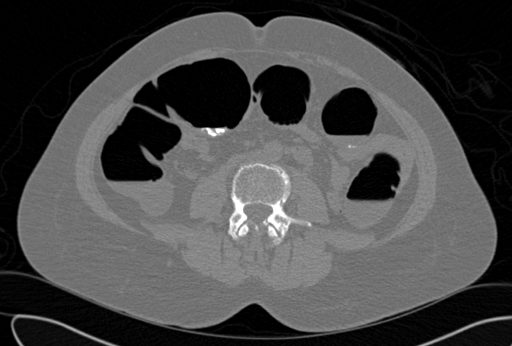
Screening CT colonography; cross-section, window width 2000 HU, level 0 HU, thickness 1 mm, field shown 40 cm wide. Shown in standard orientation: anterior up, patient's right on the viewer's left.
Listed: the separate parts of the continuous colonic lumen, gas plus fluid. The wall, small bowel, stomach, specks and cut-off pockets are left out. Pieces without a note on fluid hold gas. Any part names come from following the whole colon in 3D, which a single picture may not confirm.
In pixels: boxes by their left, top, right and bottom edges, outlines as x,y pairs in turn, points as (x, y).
The fluid lies against the back wall of the bowel, so the patient is supine.
Height: about 2 cm above the top of the iliac crests. The open lumen of the colon shows in 5 places.
1. Ascending colon near the cecum, on the patient's right: outline (134,107,175,125,180,131,179,139,161,153,160,159,142,144,138,145,144,158,160,169,159,179,172,183,172,203,161,217,147,215,139,202,114,192,107,184,102,165,108,137); 3.5 cm wide; fluid fills about 30%, untagged (20 HU), up to 31 mm deep, fluid at (l=107, t=178, r=172, b=217).
2. Cecum, on the patient's right: outline (216,58,235,63,249,86,246,109,237,124,226,131,211,135,166,103,168,116,134,101,147,83,151,82,156,89,158,78,166,72); 5.5 cm wide; under 5% fluid, contrast-tagged, about 820 HU, up to 8 mm deep, fluid at (l=199, t=126, r=229, b=135).
3. Transverse colon, near the midline: (l=254, t=65, r=309, b=127); 3.5 cm wide.
4. Transverse colon, on the patient's left: (l=322, t=88, r=376, b=153); 3.9 cm wide; about 25% fluid, not tagged, about 30 HU, up to 17 mm deep, fluid at (l=325, t=132, r=371, b=153).
5. Descending colon, on the patient's left: (l=345, t=154, r=398, b=226); 3.4 cm wide; about 40% fluid, untagged (20 HU), up to 23 mm deep, fluid at (l=345, t=197, r=393, b=226).